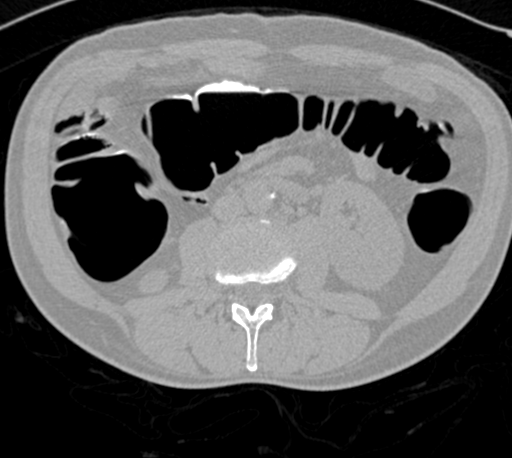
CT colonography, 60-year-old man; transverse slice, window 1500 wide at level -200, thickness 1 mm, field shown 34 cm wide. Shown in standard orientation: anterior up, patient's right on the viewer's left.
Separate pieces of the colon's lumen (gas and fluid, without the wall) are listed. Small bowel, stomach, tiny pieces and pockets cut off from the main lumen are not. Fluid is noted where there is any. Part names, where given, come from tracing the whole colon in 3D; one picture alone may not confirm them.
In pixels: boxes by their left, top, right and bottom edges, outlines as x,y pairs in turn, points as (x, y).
Position: prone (face down), as the fluid layers on the front side.
Level: about 5 cm above the top of the iliac crests. Colon lumen: 7 pieces.
1. Ascending colon, on the patient's right: (l=52, t=155, r=166, b=280); 5.5 cm wide.
2. Cecum near the ascending colon, on the patient's right: outline (86,133,94,133,94,138,96,140,100,140,104,147,60,160,58,158,57,152,61,147,72,141,76,141,77,137,82,139,83,135); 1.2 cm wide; 10% of it is fluid, tagged bright, near 290 HU, up to 4 mm deep, fluid at (l=83, t=133, r=94, b=138).
3. Transverse colon, on the patient's right: outline (223,81,260,90,284,90,296,100,297,126,251,151,236,149,238,159,225,171,219,173,212,160,209,166,213,176,206,187,179,188,165,174,153,143,151,108,171,96,189,95,191,108,198,113,197,91); 4.4 cm wide; 10% of it is fluid, tagged (710 HU), up to 10 mm deep, fluid at (l=197, t=81, r=284, b=95) and (l=170, t=95, r=192, b=101).
4. Transverse colon, on the patient's left: (l=303, t=96, r=322, b=129); 1.2 cm wide.
5. Transverse colon, on the patient's left: (l=332, t=102, r=353, b=134); 0.7 cm wide.
6. Transverse colon, on the patient's left: outline (367,101,391,103,396,118,409,109,417,118,415,126,424,132,431,124,436,125,441,133,435,141,449,162,445,175,421,182,407,176,411,164,400,173,394,172,392,166,382,166,378,162,382,141,371,155,365,153,365,144,357,151,347,146,342,137,359,104); 2.7 cm wide.
7. Descending colon, on the patient's left: (l=408, t=190, r=468, b=251); 3.5 cm wide.
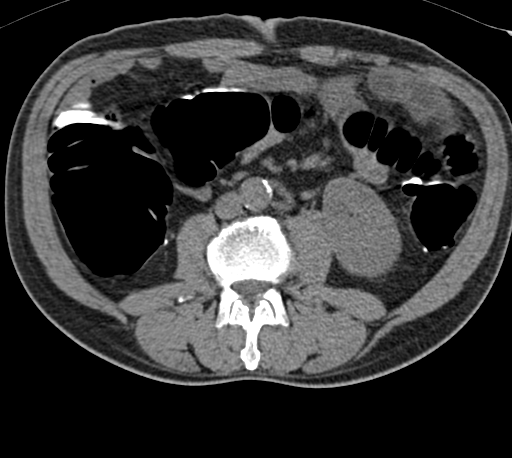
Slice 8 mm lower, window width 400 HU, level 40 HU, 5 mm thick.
Colon lumen: 8 pieces.
1. Ascending colon near the cecum, on the patient's right: (l=49, t=111, r=169, b=272); 5.4 cm wide; about 5% fluid, contrast-tagged, about 720 HU, fluid at (l=60, t=111, r=125, b=133).
2. Transverse colon, on the patient's right: (l=168, t=88, r=267, b=182); 4.3 cm wide; about 5% fluid, contrast-tagged, about 230 HU, up to 4 mm deep, fluid at (l=204, t=88, r=238, b=93) and (l=183, t=96, r=192, b=100).
3. Transverse colon, near the midline: (l=273, t=99, r=297, b=129); 1.6 cm wide.
4. Transverse colon, on the patient's left: (l=347, t=116, r=371, b=143); 1.4 cm wide.
5. Transverse colon, on the patient's left: (l=370, t=123, r=384, b=146); 0.6 cm wide.
6. Transverse colon, on the patient's left: outline (396,131,404,134,406,140,394,160,385,161,380,158,379,151,389,135); 1.2 cm wide.
7. Transverse colon, on the patient's left: (l=399, t=142, r=418, b=168); 0.7 cm wide.
8. Descending colon, on the patient's left: (l=404, t=185, r=458, b=245); 2.9 cm wide; gas, with bright residue at its wall.
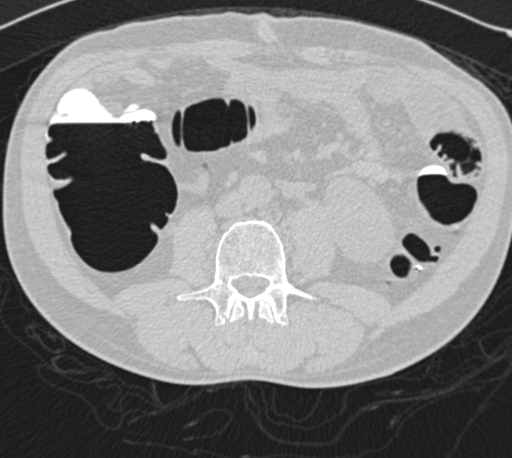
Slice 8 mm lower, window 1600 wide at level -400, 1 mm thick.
Colon lumen: 6 pieces.
1. Stretch from the ascending colon to the cecum, on the patient's right: (l=46, t=89, r=176, b=271); 5.9 cm wide; fluid fills about 10%, contrast-tagged, about 840 HU, up to 24 mm deep, fluid at (l=51, t=89, r=154, b=125).
2. Transverse colon, on the patient's right: (l=173, t=112, r=180, b=144); 0.5 cm wide.
3. Transverse colon, on the patient's right: (l=183, t=99, r=246, b=150); 3.2 cm wide.
4. Descending colon, on the patient's left: (l=391, t=256, r=409, b=276); 1.1 cm wide.
5. Descending colon, on the patient's left: outline (409,234,412,234,420,239,428,248,428,254,431,257,437,258,435,260,419,260,415,257,403,244,403,240); 1.1 cm wide.
6. Descending colon, on the patient's left: (l=418, t=166, r=475, b=223); 2.6 cm wide; about 10% fluid, tagged bright, near 950 HU, up to 7 mm deep, fluid at (l=419, t=166, r=445, b=176).